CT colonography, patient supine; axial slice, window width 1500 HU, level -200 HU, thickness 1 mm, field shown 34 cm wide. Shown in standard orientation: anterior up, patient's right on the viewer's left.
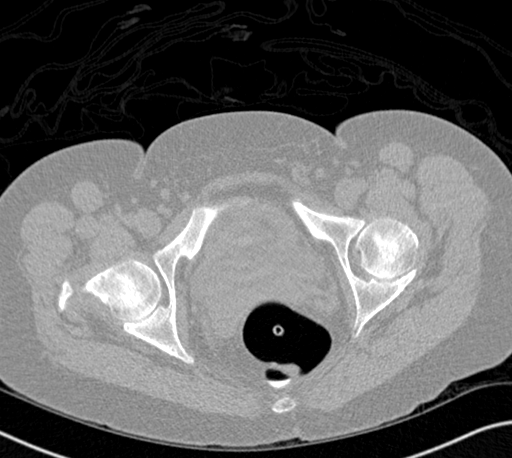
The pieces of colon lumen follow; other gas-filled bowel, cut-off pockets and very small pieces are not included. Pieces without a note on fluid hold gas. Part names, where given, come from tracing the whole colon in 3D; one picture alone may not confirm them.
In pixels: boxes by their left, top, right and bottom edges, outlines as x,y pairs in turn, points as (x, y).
Height: about 14 cm below the iliac crests. The open lumen of the colon shows in 2 places.
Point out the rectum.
Near the midline, (l=244, t=304, r=330, b=372), 3.8 cm wide; rectum near the sigmoid colon, near the midline, (l=267, t=371, r=289, b=387), 1.0 cm wide, fluid fills about 55%, tagged (670 HU), up to 7 mm deep, fluid at (l=268, t=378, r=289, b=387).